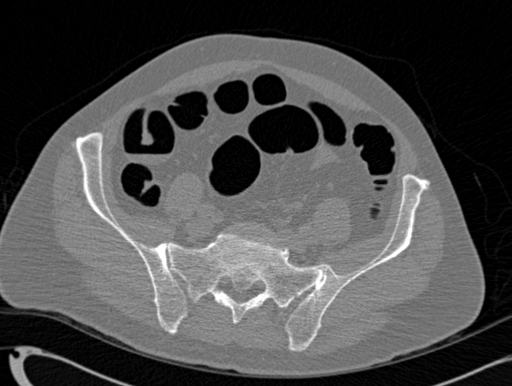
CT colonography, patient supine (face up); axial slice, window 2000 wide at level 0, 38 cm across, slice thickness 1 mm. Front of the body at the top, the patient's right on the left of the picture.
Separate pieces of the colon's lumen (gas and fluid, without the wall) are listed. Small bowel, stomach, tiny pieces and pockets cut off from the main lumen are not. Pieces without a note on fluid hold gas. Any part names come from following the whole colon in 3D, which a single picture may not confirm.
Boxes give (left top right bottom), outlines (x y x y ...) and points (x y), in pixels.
Height: about 5 cm below the top of the iliac crests. 3 separate pieces of colon lumen.
Sigmoid colon, near the midline, at (210 136 259 194): 3.4 cm wide. Sigmoid colon, near the midline, at (249 105 317 152): 3.1 cm wide. Sigmoid colon near the descending colon, on the patient's left, at (353 124 393 174): 2.1 cm wide.
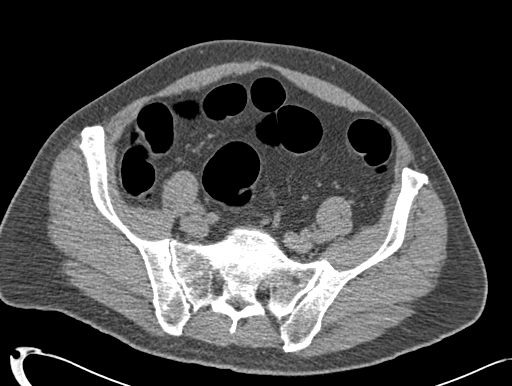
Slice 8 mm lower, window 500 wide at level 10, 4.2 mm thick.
The open lumen of the colon shows in 4 places.
Sigmoid colon, near the midline, at (203 144 258 202): 3.1 cm wide. Sigmoid colon, near the midline, at (263 116 276 141): 1.0 cm wide. Sigmoid colon, on the patient's left, at (279 107 320 151): 2.8 cm wide. Sigmoid colon, on the patient's left, at (349 121 389 164): 2.0 cm wide.
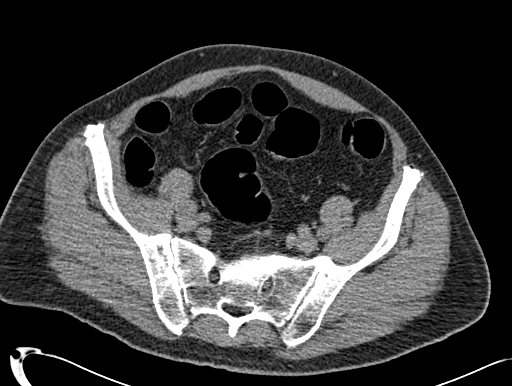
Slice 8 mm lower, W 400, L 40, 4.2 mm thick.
Colon lumen: 3 pieces.
Sigmoid colon, near the midline, at outline (231 150 242 151 252 160 252 168 239 168 236 177 240 182 250 177 257 182 258 189 253 193 252 199 255 201 262 196 267 205 266 212 260 217 238 218 227 214 202 185 202 173 207 163): 2.6 cm wide. Sigmoid colon, on the patient's left, at (270 109 317 156): 2.1 cm wide. Sigmoid colon, on the patient's left, at (355 120 382 156): 1.9 cm wide.